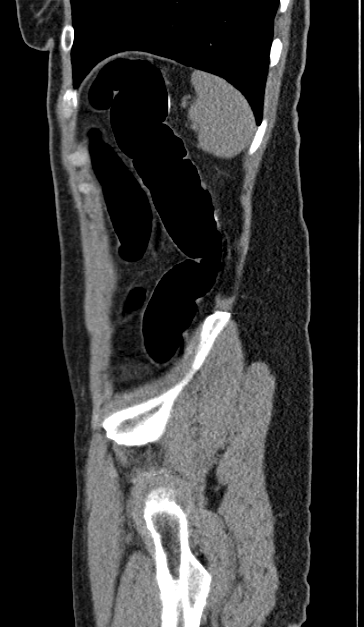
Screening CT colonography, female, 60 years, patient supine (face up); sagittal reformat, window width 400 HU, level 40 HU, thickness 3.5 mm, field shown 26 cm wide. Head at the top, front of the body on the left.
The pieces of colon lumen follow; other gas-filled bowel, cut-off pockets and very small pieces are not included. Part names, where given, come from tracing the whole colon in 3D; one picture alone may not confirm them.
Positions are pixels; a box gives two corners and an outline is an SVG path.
The plane lies 9 cm left of the midline. 2 separate pieces of colon lumen.
1. Descending colon running into the left colic (splenic) flexure: outline M121 60L143 61L158 71L166 96V112L156 124L167 127L180 141L184 151L180 159L189 161L195 169L198 186L209 198L213 228L219 237L212 280L202 294L192 299L190 319L178 332L183 336L169 354L160 358L151 353L144 331L145 315L155 291L176 266L186 261L201 265L210 257L190 255L179 246L157 208L152 189L135 165L136 158L119 144L112 110L124 87L110 88V100L105 107L92 100L93 87L105 68Z; 3.5 cm wide; gas-filled, no fluid.
2. Transverse colon: outline M97 145L106 147L144 198L148 211V233L144 247L136 258L130 259L123 253L124 245L109 210L106 184L97 169L93 151Z; 2.6 cm wide; no fluid.